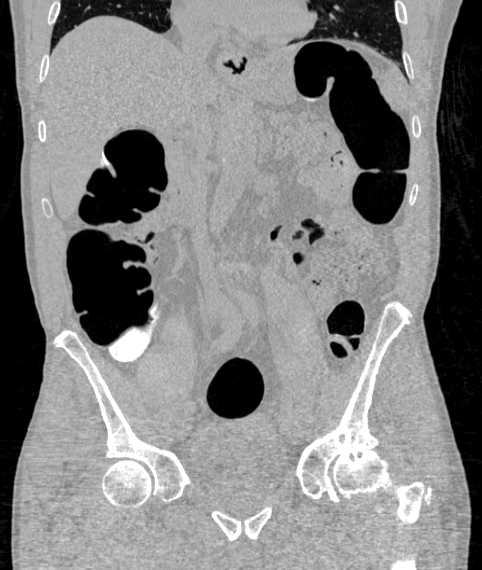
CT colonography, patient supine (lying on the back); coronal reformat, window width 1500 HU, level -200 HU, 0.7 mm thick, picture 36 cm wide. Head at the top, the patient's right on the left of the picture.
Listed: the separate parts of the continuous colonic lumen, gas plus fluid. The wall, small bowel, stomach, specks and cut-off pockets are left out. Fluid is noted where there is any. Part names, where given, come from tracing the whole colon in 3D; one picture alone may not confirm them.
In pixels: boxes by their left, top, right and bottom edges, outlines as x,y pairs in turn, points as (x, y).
Colon lumen: 6 pieces.
Ascending colon near the cecum, on the patient's right, at (l=67, t=230, r=154, b=361): 4.2 cm wide, about 10% fluid, contrast-tagged, about 1430 HU, fluid at (l=108, t=329, r=151, b=359). Right colic (hepatic) flexure running into the ascending colon, on the patient's right, at (l=79, t=130, r=166, b=224): 3.8 cm wide, gas-filled; some tagged residue lies along the wall. Rectosigmoid region, near the midline, at (l=207, t=358, r=263, b=417): 3.8 cm wide. Descending colon running into the left colic (splenic) flexure, on the patient's left, at outline (313,42,333,43,346,52,356,52,366,62,379,94,404,126,409,143,407,166,391,171,404,173,404,191,399,206,386,222,369,221,354,205,353,189,361,173,382,170,361,167,336,124,330,108,335,78,328,76,324,91,315,96,304,95,296,84,295,57,303,46): 4.3 cm wide. Junction of the sigmoid and descending colon, on the patient's left, at (l=327, t=301, r=363, b=335): 2.4 cm wide. Sigmoid colon, on the patient's left, at (l=331, t=343, r=346, b=357): 0.7 cm wide.